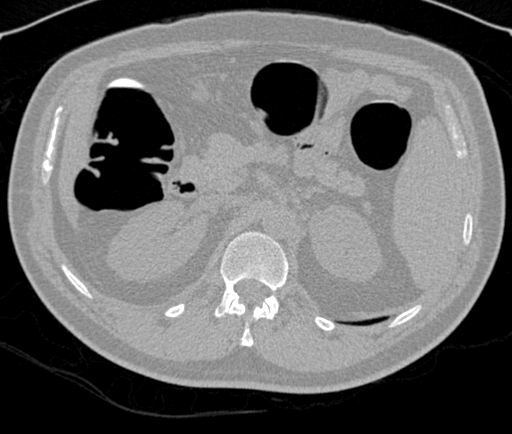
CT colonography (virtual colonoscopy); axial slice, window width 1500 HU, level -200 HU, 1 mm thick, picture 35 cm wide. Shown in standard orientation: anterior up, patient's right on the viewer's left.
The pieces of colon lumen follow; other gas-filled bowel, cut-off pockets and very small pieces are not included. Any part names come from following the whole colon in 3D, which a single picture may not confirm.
In pixels: boxes by their left, top, right and bottom edges, outlines as x,y pairs in turn, points as (x, y).
Position: prone (lying on the front), as the fluid layers on the front side.
The slice lies about 13 cm above the iliac crests. 3 separate pieces of colon lumen.
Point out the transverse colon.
Near the midline, (l=251, t=63, r=317, b=134), 3.9 cm wide, gas only.
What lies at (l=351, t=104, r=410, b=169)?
Descending colon, 3.8 cm wide, gas-filled, no fluid.
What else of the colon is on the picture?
Hepatic flexure, on the patient's right, outline (119,79,137,82,150,95,173,137,171,144,164,143,159,149,171,150,172,156,169,160,154,155,139,159,142,163,167,167,163,173,150,172,160,184,161,199,131,209,96,210,76,197,75,183,84,169,96,178,101,176,99,169,89,164,105,159,102,154,91,157,95,143,119,144,111,130,103,138,94,128,109,84), 3.5 cm wide, under 5% fluid, contrast-tagged, about 670 HU, up to 8 mm deep, fluid at (l=109, t=79, r=142, b=90).
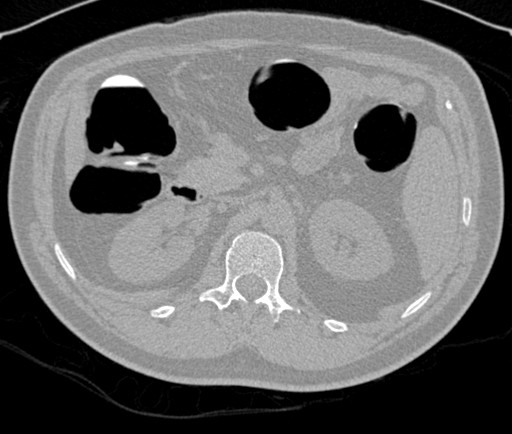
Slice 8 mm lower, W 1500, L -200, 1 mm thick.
4 separate pieces of colon lumen.
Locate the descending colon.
On the patient's left, (l=354, t=105, r=415, b=171), 3.5 cm wide, gas-filled, no fluid.
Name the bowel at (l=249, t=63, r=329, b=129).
Transverse colon, 4.1 cm wide, gas-filled; some tagged residue lies along the wall.
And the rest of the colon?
Ascending colon near the hepatic flexure, on the patient's right, (l=70, t=166, r=160, b=213), 3.1 cm wide, no fluid.
Transverse colon running into the hepatic flexure, on the patient's right, (l=86, t=75, r=175, b=155), 4.2 cm wide, 10% of it is fluid, contrast-tagged, about 670 HU, up to 10 mm deep, fluid at (l=101, t=75, r=142, b=88).
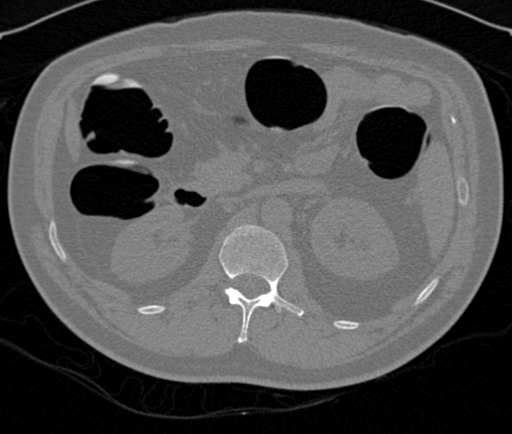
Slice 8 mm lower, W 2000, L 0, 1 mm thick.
Colon lumen: 4 pieces.
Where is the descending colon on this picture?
On the patient's left, (l=357, t=108, r=425, b=178), 4.2 cm wide, gas, with bright residue at its wall.
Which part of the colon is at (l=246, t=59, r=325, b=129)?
Transverse colon, 4.3 cm wide, gas-filled; some tagged residue lies along the wall.
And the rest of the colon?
Ascending colon near the hepatic flexure, on the patient's right, (l=71, t=166, r=157, b=218), 3.4 cm wide, no fluid.
Transverse colon running into the hepatic flexure, on the patient's right, (l=80, t=74, r=171, b=156), 4.3 cm wide, about 10% fluid, contrast-tagged, about 430 HU, up to 11 mm deep, fluid at (l=92, t=74, r=140, b=89).